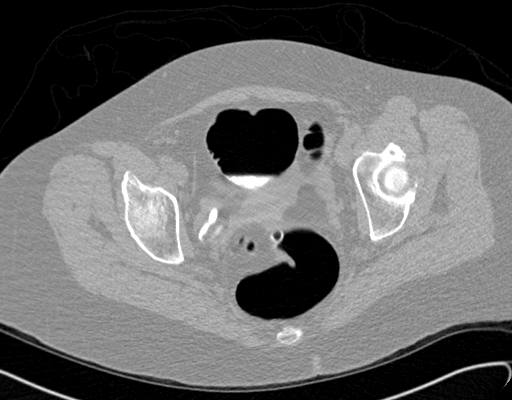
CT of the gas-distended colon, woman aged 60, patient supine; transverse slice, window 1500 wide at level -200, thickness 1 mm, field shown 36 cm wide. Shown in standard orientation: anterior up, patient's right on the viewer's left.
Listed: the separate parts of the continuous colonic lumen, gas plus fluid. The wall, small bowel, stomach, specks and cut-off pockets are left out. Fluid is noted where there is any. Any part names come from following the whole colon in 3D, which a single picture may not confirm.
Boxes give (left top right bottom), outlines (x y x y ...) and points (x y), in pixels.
Level: about 12 cm below the iliac crests. Colon lumen: 3 pieces.
Colonic loop, near the midline, at (207 109 297 173): 4.2 cm wide, gas, with bright residue at its wall. Colonic loop at outline (299 231 320 236 333 249 338 271 331 289 311 307 290 317 265 318 243 309 236 298 243 279 283 263 296 267 281 244 286 234): 3.7 cm wide. Colonic loop, on the patient's left, at (304 125 322 148): 1.1 cm wide.